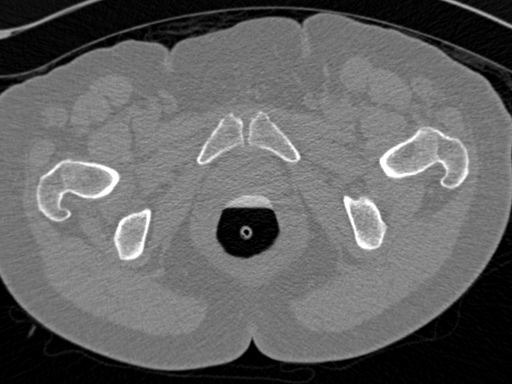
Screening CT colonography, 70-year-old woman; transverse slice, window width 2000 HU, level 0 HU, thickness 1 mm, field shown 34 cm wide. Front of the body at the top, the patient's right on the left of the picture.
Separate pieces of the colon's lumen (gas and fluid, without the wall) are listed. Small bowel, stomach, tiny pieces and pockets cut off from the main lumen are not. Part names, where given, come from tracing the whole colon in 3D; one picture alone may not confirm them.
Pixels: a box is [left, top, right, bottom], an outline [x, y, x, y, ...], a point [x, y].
Patient prone (face down): fluid settles along the front wall.
Level: about 15 cm below the top of the iliac crests. Colon lumen: one piece.
1. Rectum, near the midline: [217, 193, 278, 256]; 3.7 cm wide; fluid fills about 20%, contrast-tagged, about 400 HU, up to 12 mm deep, fluid at [223, 193, 273, 210].